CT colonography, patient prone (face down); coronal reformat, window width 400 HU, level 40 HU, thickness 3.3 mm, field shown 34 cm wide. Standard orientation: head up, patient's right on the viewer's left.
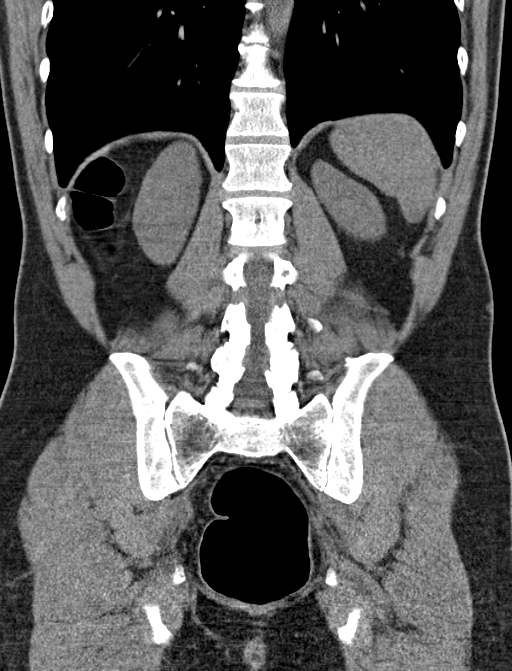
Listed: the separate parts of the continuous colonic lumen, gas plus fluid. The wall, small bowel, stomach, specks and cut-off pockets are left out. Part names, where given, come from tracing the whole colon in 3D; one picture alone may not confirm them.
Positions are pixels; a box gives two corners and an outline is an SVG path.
3 separate pieces of colon lumen.
| Part | Side | Place | Width | Content |
| --- | --- | --- | --- | --- |
| ascending colon near the right colic (hepatic) flexure | on the patient's right | x1=73 y1=193 x2=110 y2=228 | 2.0 cm | gas-filled, no fluid |
| right colic (hepatic) flexure running into the ascending colon | on the patient's right | x1=78 y1=160 x2=122 y2=194 | 2.1 cm | no fluid |
| rectum near the sigmoid colon | across the midline | x1=201 y1=470 x2=308 y2=601 | 6.1 cm | gas-filled, no fluid |